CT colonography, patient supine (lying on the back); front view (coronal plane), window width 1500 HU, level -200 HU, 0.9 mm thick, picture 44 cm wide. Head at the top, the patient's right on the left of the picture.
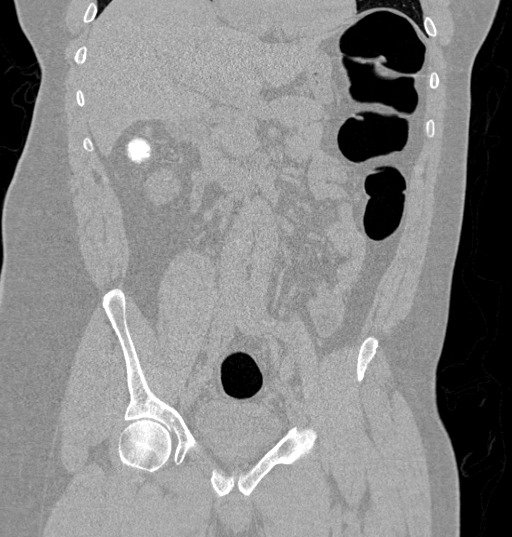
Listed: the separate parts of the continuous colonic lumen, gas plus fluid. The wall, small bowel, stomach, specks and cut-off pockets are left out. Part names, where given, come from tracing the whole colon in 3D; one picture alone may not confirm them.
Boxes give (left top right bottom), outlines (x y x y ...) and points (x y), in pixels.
Colon lumen: 5 pieces.
Right colic (hepatic) flexure running into the ascending colon, on the patient's right, at (127 138 151 167): 2.1 cm wide, filled with fluid, contrast-tagged, about 670 HU. Upper rectum or lowest sigmoid colon, near the midline, at (221 353 261 397): 3.3 cm wide, gas-filled, no fluid. Transverse colon, on the patient's left, at (338 113 407 161): 3.4 cm wide, no fluid. Descending colon running into the left colic (splenic) flexure, on the patient's left, at (340 11 424 113): 3.7 cm wide, gas-filled, no fluid. Descending colon, on the patient's left, at (364 167 405 239): 3.1 cm wide, gas-filled, no fluid.